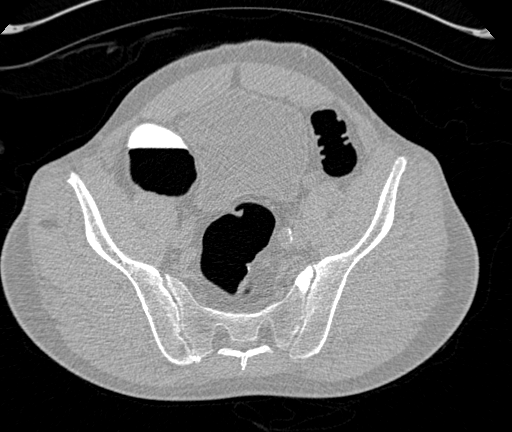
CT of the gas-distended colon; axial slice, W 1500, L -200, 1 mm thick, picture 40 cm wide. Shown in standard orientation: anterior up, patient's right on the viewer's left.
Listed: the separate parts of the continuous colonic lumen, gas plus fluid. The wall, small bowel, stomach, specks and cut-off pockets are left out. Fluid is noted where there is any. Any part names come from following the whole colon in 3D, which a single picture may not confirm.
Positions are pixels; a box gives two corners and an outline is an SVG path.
Position: prone (face down), as the fluid layers on the anterior side.
The slice lies about 8 cm below the iliac crests. Colon lumen: 3 pieces.
1. Cecum, on the patient's right: x1=129 y1=124 x2=195 y2=195; 4.6 cm wide; about 30% fluid, tagged bright, near 740 HU, up to 20 mm deep, fluid at x1=129 y1=124 x2=186 y2=149.
2. Sigmoid colon near the rectum, near the midline: outline M245 203L268 210L274 225L267 243L244 264L246 273L236 290L229 292L208 279L202 271L203 237L207 228L222 216L230 214L240 218L244 209L236 208Z; 4.1 cm wide.
3. Sigmoid colon, on the patient's left: outline M324 110L333 111L335 119L338 122L343 121L345 131L339 136L342 139L347 138L342 143L344 145L350 143L355 153V163L351 170L341 175H331L325 171L322 160L326 155L321 153L325 146L318 144L321 135L315 133L311 121V116L315 112Z; 2.3 cm wide.